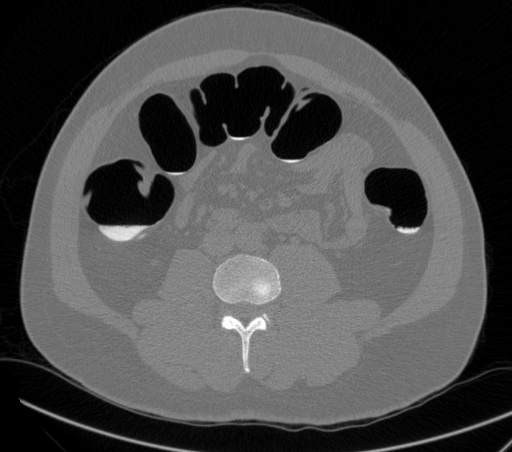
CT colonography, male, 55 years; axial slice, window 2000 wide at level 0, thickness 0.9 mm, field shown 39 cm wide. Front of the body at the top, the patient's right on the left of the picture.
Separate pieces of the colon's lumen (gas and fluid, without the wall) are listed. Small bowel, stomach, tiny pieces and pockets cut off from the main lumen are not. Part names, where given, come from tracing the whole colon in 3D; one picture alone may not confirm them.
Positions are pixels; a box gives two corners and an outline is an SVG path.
Position: supine (face up), as the fluid layers on the back side.
Level: about 3 cm above the iliac crests. 5 separate pieces of colon lumen.
Ascending colon, on the patient's right, at outline M120 160L140 165L132 163L141 177L136 181V188L143 198L149 196L156 175L168 180L173 194L163 215L127 240L112 239L102 231L100 223L88 212L92 190L84 193L93 172Z: 4.0 cm wide, fluid fills about 15%, tagged bright, near 680 HU, up to 14 mm deep, fluid at x1=100 y1=223 x2=149 y2=240. Transverse colon, on the patient's right, at x1=139 y1=94 x2=195 y2=171: 3.4 cm wide, gas, with bright residue at its wall. Transverse colon, across the midline, at x1=191 y1=67 x2=292 y2=145: 3.1 cm wide, gas-filled; some tagged residue lies along the wall. Transverse colon, on the patient's left, at outline M310 94L325 95L336 104L340 111L339 126L329 139L307 151L304 156L280 157L273 151L272 143L293 108L295 107V112L299 111L313 99L311 96L305 98Z: 3.1 cm wide, gas-filled; some tagged residue lies along the wall. Descending colon, on the patient's left, at x1=365 y1=168 x2=426 y2=233: 3.2 cm wide, 5% of it is fluid, tagged (610 HU), up to 7 mm deep, fluid at x1=398 y1=225 x2=418 y2=233.
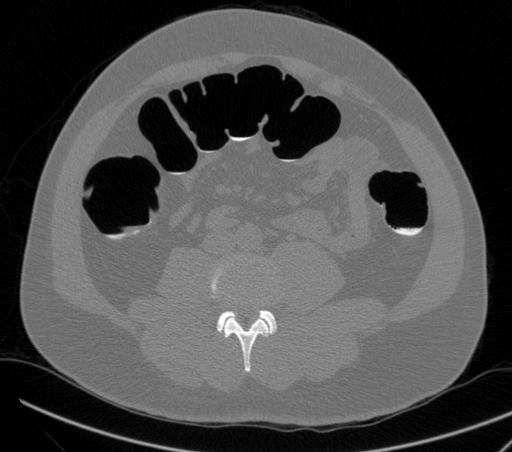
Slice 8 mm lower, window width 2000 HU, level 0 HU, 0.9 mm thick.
4 separate pieces of colon lumen.
Ascending colon, on the patient's right, at x1=84 y1=156 x2=159 y2=238: 4.6 cm wide, 5% of it is fluid, tagged bright, near 230 HU, fluid at x1=106 y1=224 x2=143 y2=238. Transverse colon, on the patient's right, at outline M153 98L160 99L166 105L196 152L193 165L186 170L164 168L153 144L140 128V111L144 104Z: 2.8 cm wide, no fluid. Transverse colon, across the midline, at outline M265 65L276 68L282 81L289 75L301 86L302 93L293 101L290 112L306 96L325 98L335 106L339 122L333 134L299 157H279L273 148L280 145V140H269L263 133L269 120L264 113L254 133L232 135L225 127L227 140L221 146L201 148L197 134L172 102L170 93L178 90L185 104L188 97L184 87L189 84L197 82L205 96L206 77L230 74L236 84L239 73Z: 3.7 cm wide, gas, with bright residue at its wall. Descending colon, on the patient's left, at x1=369 y1=171 x2=427 y2=235: 3.1 cm wide, 10% of it is fluid, tagged bright, near 710 HU, up to 8 mm deep, fluid at x1=393 y1=226 x2=422 y2=235.
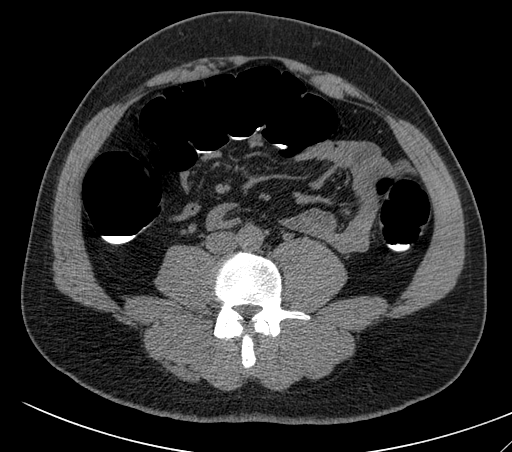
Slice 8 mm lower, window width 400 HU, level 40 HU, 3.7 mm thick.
Colon lumen: 3 pieces.
Ascending colon, on the patient's right, at x1=84 y1=153 x2=159 y2=242: 5.1 cm wide, fluid fills about 5%, tagged bright, near 690 HU, up to 8 mm deep, fluid at x1=103 y1=233 x2=133 y2=242. Transverse colon, across the midline, at outline M259 68H270L281 77L287 73L296 79L304 88L297 96L299 101L311 95L326 103L335 116L331 132L292 153L285 152L290 145L272 142L263 134L268 128L266 121L247 135L227 131V139L212 149H200L188 137L185 143L195 158L188 166L173 167L161 144L142 127L146 106L159 98L167 104L165 92L170 89L177 88L183 95V85L200 82L206 90L212 78L225 75L236 80L240 74Z: 4.1 cm wide, gas-filled; some tagged residue lies along the wall. Descending colon, on the patient's left, at outline M399 182H408L416 190L424 193L423 199L428 206L425 220L406 228L416 233L410 245L402 250L389 246L392 238L388 239L385 231L391 230L382 219L383 207L394 198V194L391 193Z: 2.7 cm wide, 10% of it is fluid, tagged bright, near 410 HU, up to 8 mm deep, fluid at x1=389 y1=240 x2=410 y2=250.